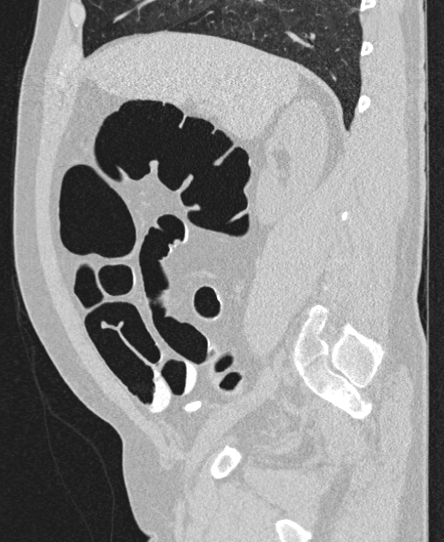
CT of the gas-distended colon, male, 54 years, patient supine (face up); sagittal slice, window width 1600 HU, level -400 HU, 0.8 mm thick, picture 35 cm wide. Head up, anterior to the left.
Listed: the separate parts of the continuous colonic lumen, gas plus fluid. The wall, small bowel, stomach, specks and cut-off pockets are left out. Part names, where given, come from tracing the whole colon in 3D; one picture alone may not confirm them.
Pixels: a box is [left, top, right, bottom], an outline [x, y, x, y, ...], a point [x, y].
The plane lies 5 cm right of the midline. 4 separate pieces of colon lumen.
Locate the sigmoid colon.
[216, 356, 231, 371], 0.7 cm wide, gas-filled, no fluid; [220, 373, 240, 388], 1.0 cm wide, no fluid.
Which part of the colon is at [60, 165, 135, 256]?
Transverse colon, 5.2 cm wide, gas only.
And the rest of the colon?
Hepatic flexure running into the ascending colon, outline [133, 100, 160, 101, 163, 107, 169, 103, 182, 113, 177, 125, 180, 129, 189, 117, 211, 124, 211, 134, 221, 131, 231, 144, 212, 162, 214, 166, 219, 166, 236, 148, 245, 152, 249, 175, 242, 192, 246, 206, 227, 221, 247, 214, 248, 225, 243, 234, 207, 229, 191, 221, 188, 213, 201, 207, 196, 202, 186, 205, 181, 198, 194, 178, 190, 172, 172, 190, 159, 178, 157, 159, 151, 159, 149, 171, 137, 179, 118, 165, 115, 166, 119, 179, 101, 168, 95, 153, 98, 133, 107, 117], 4.7 cm wide, gas-filled, no fluid.